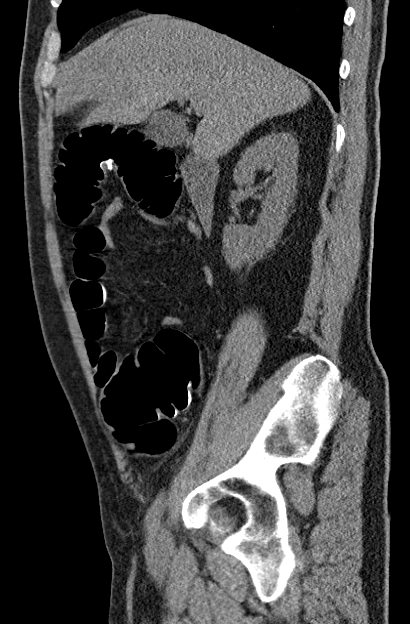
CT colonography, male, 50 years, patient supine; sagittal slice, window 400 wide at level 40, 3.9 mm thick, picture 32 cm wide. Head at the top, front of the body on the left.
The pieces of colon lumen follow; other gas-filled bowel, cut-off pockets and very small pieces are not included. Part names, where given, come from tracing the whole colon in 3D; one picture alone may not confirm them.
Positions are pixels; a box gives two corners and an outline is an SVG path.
The plane lies 6 cm right of the midline. The open lumen of the colon shows in 2 places.
| Part | Place | Width | Content |
| --- | --- | --- | --- |
| stretch from the transverse colon to the ascending colon | outline M96 127H108L109 135L118 130L126 136L133 133L139 137V143L151 144V152L167 151L173 155L174 172L162 176H173L171 183H177L178 189L165 214L150 212L152 203L140 206L147 197L132 196L125 171L119 173L121 161L109 156L112 164L118 166L105 168L102 176L94 179L96 183H91L98 195L88 204L87 213L71 224L61 217L57 171L67 164L60 153L69 151L65 142L71 135L80 139L84 130Z | 3.2 cm | a little fluid, contrast-tagged, about 230 HU, up to 16 mm deep, fluid at x1=98 y1=159 x2=118 y2=169 |
| cecum near the ascending colon | outline M165 330L179 332L193 344L196 372L184 387L185 406L180 408L170 401L173 414L169 415L157 405L152 409L155 417L132 427L136 430L161 421L169 423L174 433L171 443L153 452L141 449L135 441H122L116 434L120 430L106 420L102 402L108 398L106 388L126 360L130 359L136 370L143 366L139 352L146 343L162 356H171L156 340Z | 3.8 cm | gas-filled; some tagged residue lies along the wall |